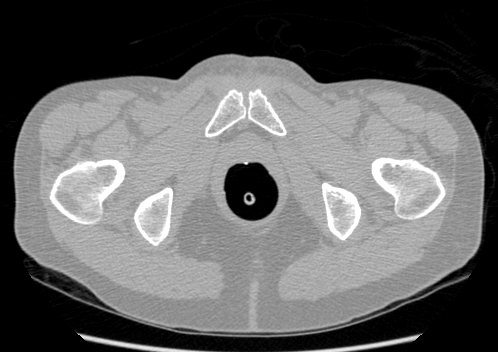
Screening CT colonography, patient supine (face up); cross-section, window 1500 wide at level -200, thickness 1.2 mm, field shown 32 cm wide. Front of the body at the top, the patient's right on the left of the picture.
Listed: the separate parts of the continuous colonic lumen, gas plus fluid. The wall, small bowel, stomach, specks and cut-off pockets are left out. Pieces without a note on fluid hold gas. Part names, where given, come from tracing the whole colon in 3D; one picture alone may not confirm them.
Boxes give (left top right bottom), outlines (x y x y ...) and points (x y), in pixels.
The slice lies about 16 cm below the iliac crests. The open lumen of the colon shows in one place.
Rectum, near the midline, at (225 163 277 219): 3.2 cm wide.